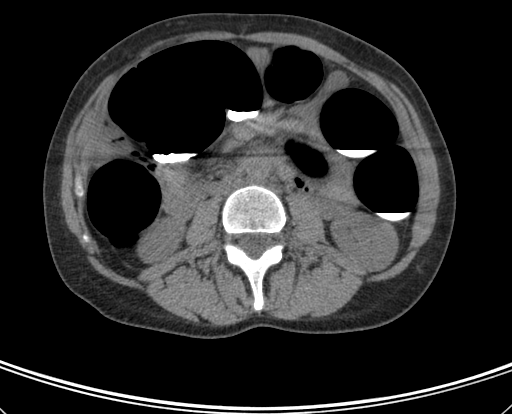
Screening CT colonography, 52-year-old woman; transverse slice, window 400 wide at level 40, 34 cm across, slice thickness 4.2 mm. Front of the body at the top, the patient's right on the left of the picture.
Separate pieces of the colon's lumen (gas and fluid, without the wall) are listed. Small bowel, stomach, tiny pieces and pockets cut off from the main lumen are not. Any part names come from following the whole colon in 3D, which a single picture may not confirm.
Boxes give (left top right bottom), outlines (x y x y ...) and points (x y), in pixels.
Patient supine (lying on the back): fluid settles along the back wall.
The slice lies about 5 cm above the iliac crests. The open lumen of the colon shows in 7 places.
1. Ascending colon, on the patient's right: (89 162 159 234); 4.4 cm wide; filled with gas.
2. Cecum, on the patient's right: (110 42 259 162); 6.4 cm wide; about 5% fluid, tagged (1480 HU), up to 9 mm deep, fluid at (228 108 256 119) and (153 150 194 162).
3. Transverse colon, near the midline: (269 81 288 99); 0.4 cm wide; gas only.
4. Transverse colon, on the patient's left: (278 53 321 98); 2.6 cm wide; filled with gas.
5. Sigmoid colon, on the patient's left: (303 155 320 170); 0.8 cm wide; no fluid.
6. Transverse colon, on the patient's left: (322 90 396 156); 4.1 cm wide; 5% of it is fluid, contrast-tagged, about 760 HU, up to 6 mm deep, fluid at (336 148 372 156).
7. Descending colon, on the patient's left: (355 148 416 219); 3.8 cm wide; 5% of it is fluid, tagged bright, near 680 HU, up to 7 mm deep, fluid at (376 210 408 219).